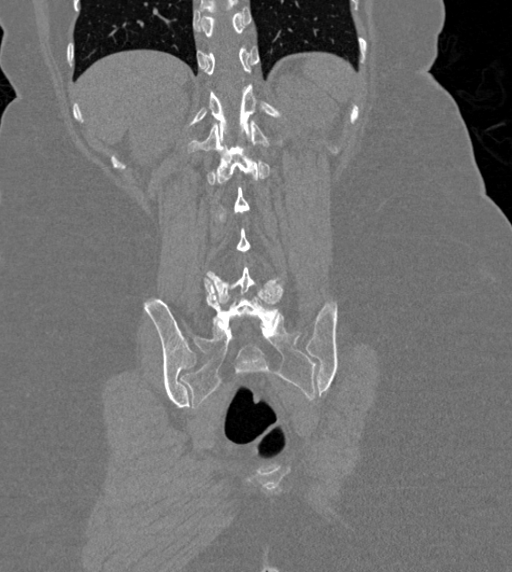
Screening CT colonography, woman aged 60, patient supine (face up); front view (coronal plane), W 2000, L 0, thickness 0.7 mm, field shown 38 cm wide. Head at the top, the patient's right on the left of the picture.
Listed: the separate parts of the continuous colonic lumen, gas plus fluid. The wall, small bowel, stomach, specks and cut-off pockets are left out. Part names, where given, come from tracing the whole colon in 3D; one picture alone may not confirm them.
In pixels: boxes by their left, top, right and bottom edges, outlines as x,y pairs in turn, points as (x, y).
Colon lumen: 2 pieces.
Upper rectum or lowest sigmoid colon, near the midline, at outline (240,389,248,390,254,404,264,403,275,416,273,422,268,424,252,440,245,443,237,443,229,439,225,430,228,409): 2.8 cm wide, gas-filled, no fluid. Upper rectum or lowest sigmoid colon, near the midline, at (l=260, t=429, r=283, b=455): 1.4 cm wide, gas only.